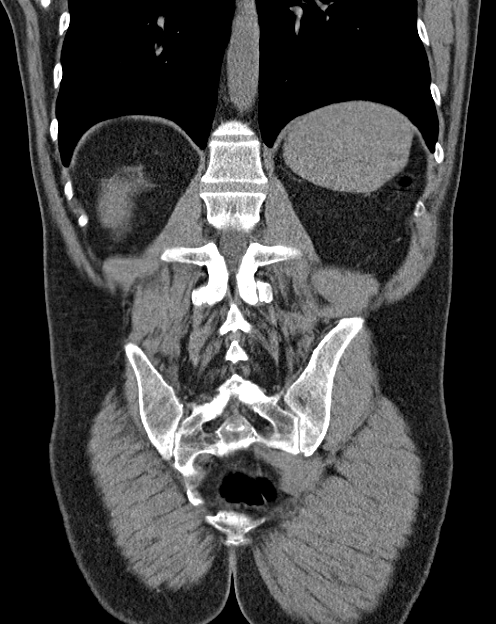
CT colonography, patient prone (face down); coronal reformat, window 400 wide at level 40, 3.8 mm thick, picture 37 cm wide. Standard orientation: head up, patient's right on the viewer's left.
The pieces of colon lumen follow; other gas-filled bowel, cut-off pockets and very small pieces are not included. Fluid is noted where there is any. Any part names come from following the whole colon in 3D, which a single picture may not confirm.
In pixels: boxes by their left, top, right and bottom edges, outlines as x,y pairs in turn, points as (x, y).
The open lumen of the colon shows in 2 places.
1. Rectum, near the midline: (l=230, t=481, r=242, b=491); 0.6 cm wide.
2. Rectum, near the midline: (l=247, t=485, r=258, b=501); 0.7 cm wide.